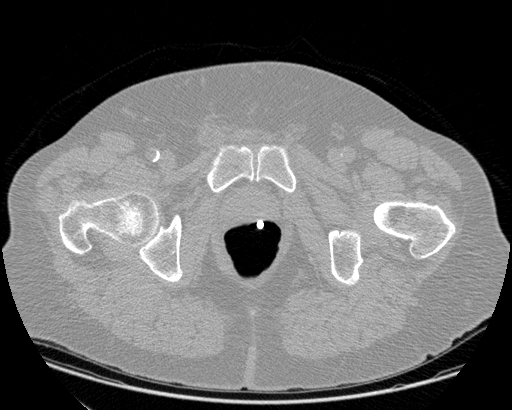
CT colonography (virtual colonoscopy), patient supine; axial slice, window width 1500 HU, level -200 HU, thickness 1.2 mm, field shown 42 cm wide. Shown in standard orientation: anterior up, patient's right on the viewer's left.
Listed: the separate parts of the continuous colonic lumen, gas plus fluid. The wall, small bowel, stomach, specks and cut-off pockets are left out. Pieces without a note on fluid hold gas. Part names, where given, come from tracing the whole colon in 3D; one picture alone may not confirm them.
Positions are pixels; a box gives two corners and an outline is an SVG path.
Level: about 19 cm below the iliac crests. Colon lumen: one piece.
Rectum, near the midline, at x1=225 y1=222 x2=280 y2=276: 3.5 cm wide, gas, with bright residue at its wall.
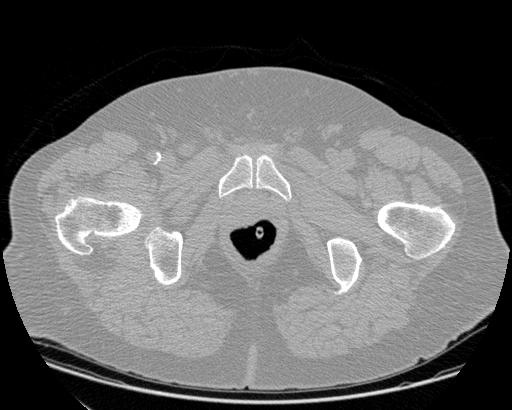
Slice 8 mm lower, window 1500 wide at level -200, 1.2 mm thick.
Colon lumen: one piece.
Rectum, near the midline, at outline M261 221H266L274 227L275 234L273 241L267 249L260 252L255 258H246L234 245L231 239V233L236 230L253 227Z: 2.3 cm wide.
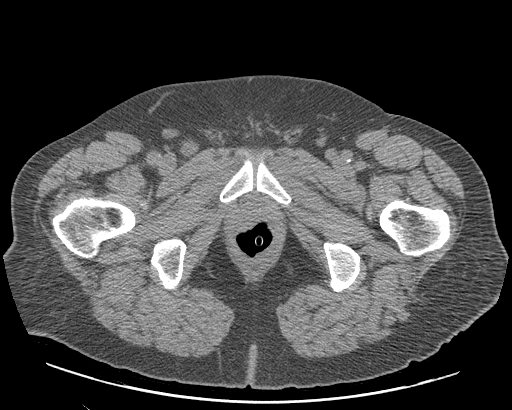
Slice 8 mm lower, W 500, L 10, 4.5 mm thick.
The open lumen of the colon shows in one place.
Rectum, near the midline, at outline M259 225L265 226V229L269 233L270 238L268 243L264 247L259 250H256L251 255L241 247L237 240L241 235L245 236L247 233H250Z: 1.7 cm wide.